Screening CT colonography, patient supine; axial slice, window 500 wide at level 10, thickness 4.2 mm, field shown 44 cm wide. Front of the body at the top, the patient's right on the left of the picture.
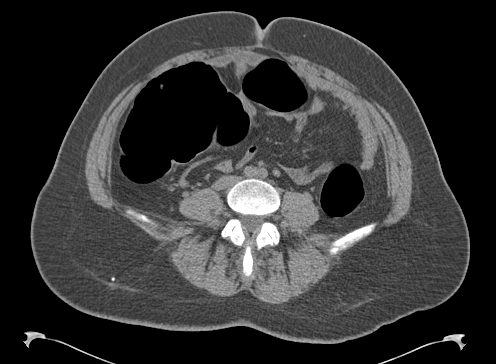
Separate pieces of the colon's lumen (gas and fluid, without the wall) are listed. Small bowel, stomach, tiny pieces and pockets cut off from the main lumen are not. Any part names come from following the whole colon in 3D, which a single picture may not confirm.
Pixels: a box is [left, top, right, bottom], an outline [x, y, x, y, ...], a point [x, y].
Level: at the top of the iliac crests. Colon lumen: 3 pieces.
| Part | Side | Place | Width | Content |
| --- | --- | --- | --- | --- |
| stretch from the ascending colon to the cecum | on the patient's right | outline [191, 63, 209, 67, 225, 89, 225, 96, 231, 94, 239, 101, 248, 122, 245, 133, 230, 143, 220, 140, 221, 108, 207, 144, 189, 159, 179, 161, 170, 157, 168, 168, 150, 180, 130, 177, 122, 165, 130, 157, 121, 144, 121, 136, 136, 99, 153, 80, 157, 85, 154, 90, 163, 91, 165, 84, 159, 76, 173, 69, 179, 72, 180, 67] | 6.1 cm | no fluid |
| sigmoid colon | near the midline | [244, 60, 304, 110] | 3.8 cm | filled with gas |
| sigmoid-descending junction | on the patient's left | [321, 167, 363, 214] | 3.2 cm | filled with gas |